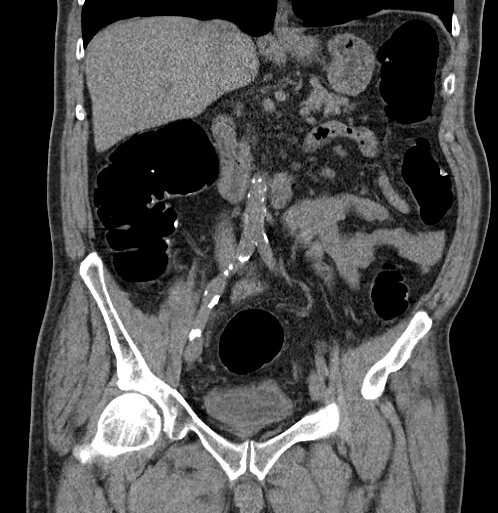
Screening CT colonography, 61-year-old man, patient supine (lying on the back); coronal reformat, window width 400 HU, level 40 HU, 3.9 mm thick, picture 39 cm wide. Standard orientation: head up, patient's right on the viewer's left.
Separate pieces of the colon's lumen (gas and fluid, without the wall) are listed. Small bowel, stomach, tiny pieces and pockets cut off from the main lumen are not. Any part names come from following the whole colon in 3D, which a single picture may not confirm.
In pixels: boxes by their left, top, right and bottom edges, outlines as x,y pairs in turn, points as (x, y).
The open lumen of the colon shows in 6 places.
1. Stretch from the hepatic flexure to the cecum-ascending junction, on the patient's right: outline (187,121,204,133,215,158,215,171,211,181,205,178,203,184,189,192,173,192,164,184,161,197,148,195,150,200,143,205,147,210,162,204,159,213,170,211,174,218,172,229,159,237,165,245,162,266,151,276,135,279,121,272,116,258,145,250,137,245,115,248,109,236,113,231,120,233,137,227,126,221,105,224,115,216,100,216,103,205,95,201,99,176,113,165,111,158,118,149,135,136,151,132,155,138,158,130,166,133,167,126); 4.8 cm wide; gas, with bright residue at its wall.
2. Sigmoid colon, near the midline: (l=220, t=310, r=282, b=371); 4.0 cm wide; no fluid.
3. Junction of the sigmoid and descending colon, on the patient's left: (l=373, t=285, r=405, b=316); 2.0 cm wide; gas-filled, no fluid.
4. Descending colon running into the splenic flexure, on the patient's left: (l=380, t=22, r=437, b=120); 3.6 cm wide; gas-filled, no fluid.
5. Junction of the sigmoid and descending colon, on the patient's left: (l=380, t=272, r=400, b=280); 0.6 cm wide; no fluid.
6. Descending colon, on the patient's left: outline (421,139,428,144,422,148,424,154,435,163,438,175,447,178,449,186,449,202,441,215,434,220,428,220,424,216,422,206,404,174,409,154); 2.6 cm wide; filled with gas.